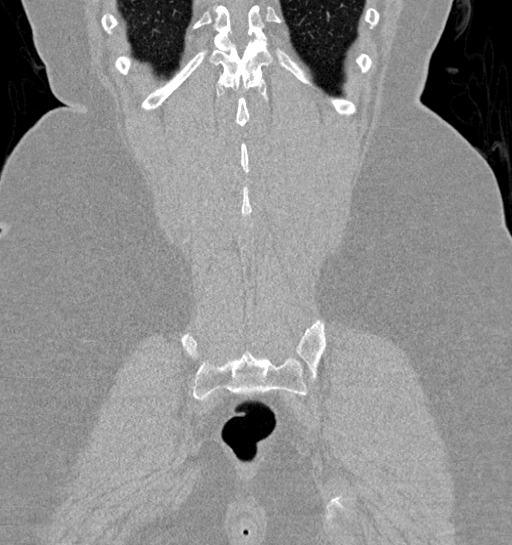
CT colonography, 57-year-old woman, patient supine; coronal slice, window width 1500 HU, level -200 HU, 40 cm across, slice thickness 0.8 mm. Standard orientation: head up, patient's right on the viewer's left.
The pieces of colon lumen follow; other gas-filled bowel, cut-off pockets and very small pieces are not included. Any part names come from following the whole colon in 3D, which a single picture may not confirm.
Positions are pixels; a box gives two corners and an outline is an SVG path.
Colon lumen: one piece.
1. Rectum, near the midline: outline M245 404L247 406L258 404L260 407L267 408L273 414L274 419L271 431L255 443V453L248 459L238 457L222 436L223 429L229 420L234 417H244L247 414L244 410L238 409Z; 2.6 cm wide; filled with gas.